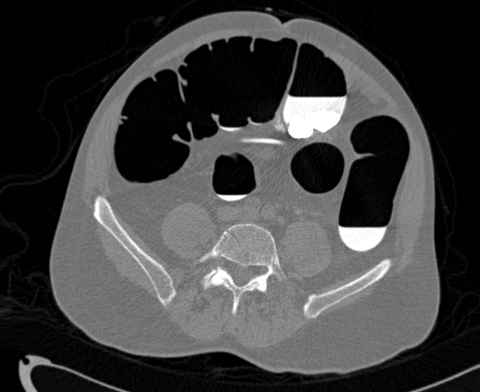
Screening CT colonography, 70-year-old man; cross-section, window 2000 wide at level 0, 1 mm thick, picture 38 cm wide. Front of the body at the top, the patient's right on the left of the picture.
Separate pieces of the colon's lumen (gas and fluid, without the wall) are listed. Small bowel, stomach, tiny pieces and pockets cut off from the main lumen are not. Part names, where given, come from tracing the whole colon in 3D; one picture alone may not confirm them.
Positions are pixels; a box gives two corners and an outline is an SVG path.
Position: supine (face up), as the fluid layers on the posterior side.
Height: about 2 cm below the iliac crests. 5 separate pieces of colon lumen.
1. Loop of colon, across the midline: outline M234 37H250L251 52L256 39L296 43L272 117L254 121L248 115L246 124L230 126L211 112L217 129L198 139L188 120L189 140L171 135L188 147L175 171L146 182L124 177L115 159L116 134L128 118L122 111L135 87L170 70L184 103L182 85L188 81L179 68L188 65L186 57Z; 5.5 cm wide; gas-filled; some tagged residue lies along the wall.
2. Loop of colon, near the midline: x1=213 y1=154 x2=254 y2=200; 3.2 cm wide; about 10% fluid, contrast-tagged, about 1160 HU, up to 6 mm deep, fluid at x1=217 y1=193 x2=246 y2=200.
3. Loop of colon, on the patient's left: x1=287 y1=44 x2=345 y2=137; 4.4 cm wide; fluid fills about 50%, contrast-tagged, about 2050 HU, up to 34 mm deep, fluid at x1=287 y1=94 x2=345 y2=137.
4. Loop of colon, on the patient's left: x1=291 y1=143 x2=343 y2=192; 3.7 cm wide; no fluid.
5. Loop of colon, on the patient's left: x1=339 y1=116 x2=408 y2=251; 3.9 cm wide; 15% of it is fluid, contrast-tagged, about 1030 HU, up to 21 mm deep, fluid at x1=339 y1=225 x2=385 y2=251.